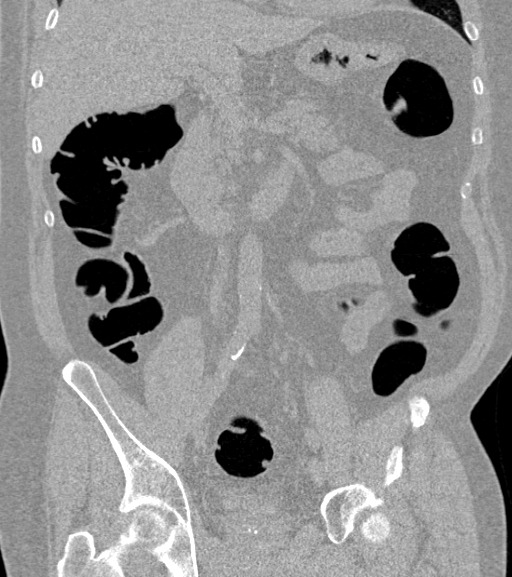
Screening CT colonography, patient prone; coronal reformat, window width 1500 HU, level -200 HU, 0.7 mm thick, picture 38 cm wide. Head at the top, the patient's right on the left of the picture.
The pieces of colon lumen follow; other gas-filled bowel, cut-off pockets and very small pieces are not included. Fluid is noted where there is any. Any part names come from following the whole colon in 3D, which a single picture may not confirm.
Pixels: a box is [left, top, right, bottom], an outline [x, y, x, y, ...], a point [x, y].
Colon lumen: 8 pieces.
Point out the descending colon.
Descending colon running into the splenic flexure, on the patient's left, [384, 59, 452, 135], 3.3 cm wide; on the patient's left, outline [419, 223, 429, 224, 441, 233, 448, 249, 430, 256, 450, 258, 458, 278, 451, 302, 429, 315, 417, 310, 416, 306, 421, 303, 409, 286, 409, 280, 416, 274, 404, 275, 392, 259, 400, 234], 3.2 cm wide; on the patient's left, [396, 321, 415, 335], 1.0 cm wide.
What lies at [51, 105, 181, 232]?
Stretch from the right colic (hepatic) flexure to the upper cecum or lowest ascending colon, 3.5 cm wide.
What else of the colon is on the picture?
Cecum near the ascending colon, on the patient's right, [75, 231, 109, 246], 1.0 cm wide.
Cecum, on the patient's right, outline [95, 259, 112, 261, 126, 273, 124, 289, 112, 302, 106, 296, 106, 286, 104, 284, 102, 283, 99, 286, 96, 293, 87, 294, 88, 286, 77, 283, 76, 280, 80, 268, 87, 261], 1.9 cm wide.
Sigmoid colon near the rectum, near the midline, [216, 418, 272, 477], 3.1 cm wide.
Sigmoid-descending junction, on the patient's left, [372, 341, 425, 394], 2.6 cm wide.